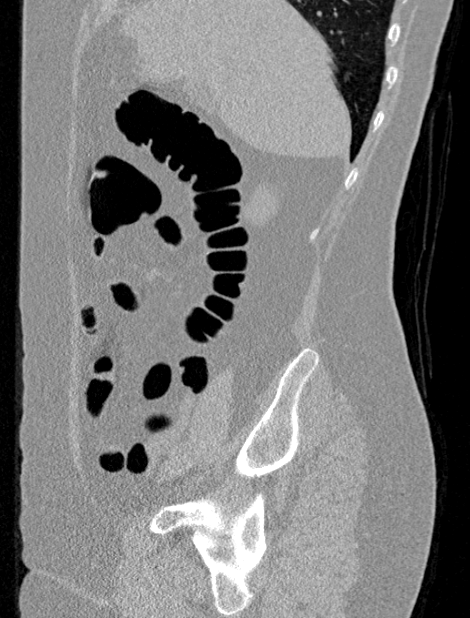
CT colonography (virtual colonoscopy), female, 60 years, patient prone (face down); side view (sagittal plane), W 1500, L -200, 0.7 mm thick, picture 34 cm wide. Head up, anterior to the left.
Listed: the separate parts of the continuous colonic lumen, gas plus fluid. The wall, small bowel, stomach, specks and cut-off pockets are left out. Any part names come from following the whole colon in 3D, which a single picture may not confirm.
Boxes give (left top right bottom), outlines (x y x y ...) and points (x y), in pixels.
The plane lies 8 cm right of the midline. 8 separate pieces of colon lumen.
Loop of colon at (90 156 160 233): 3.6 cm wide, no fluid. Loop of colon at outline (140 90 161 102 177 105 182 114 194 114 199 124 207 125 216 139 228 145 240 166 239 180 212 191 237 191 239 200 228 203 238 206 236 222 210 231 201 229 195 218 198 205 194 199 205 192 193 189 198 175 191 173 188 180 181 179 179 173 185 166 181 163 171 169 169 153 163 161 158 160 151 150 152 138 146 144 136 144 120 129 116 111): 3.2 cm wide, gas only. Loop of colon at (148 417 166 429): 0.6 cm wide, gas only. Loop of colon at outline (197 307 201 308 207 314 216 318 221 323 221 325 217 328 213 335 210 335 204 331 202 332 206 338 205 341 194 339 189 334 187 329 186 323 188 317): 1.5 cm wide, filled with gas. Loop of colon at outline (212 295 220 297 223 300 232 304 231 314 228 319 223 319 221 316 206 306 205 302 207 298): 1.2 cm wide, gas only. Loop of colon at (208 227 247 248): 1.2 cm wide, filled with gas. Loop of colon at (208 251 245 270): 1.4 cm wide, gas only. Loop of colon at (214 274 243 296): 1.6 cm wide, gas-filled, no fluid.